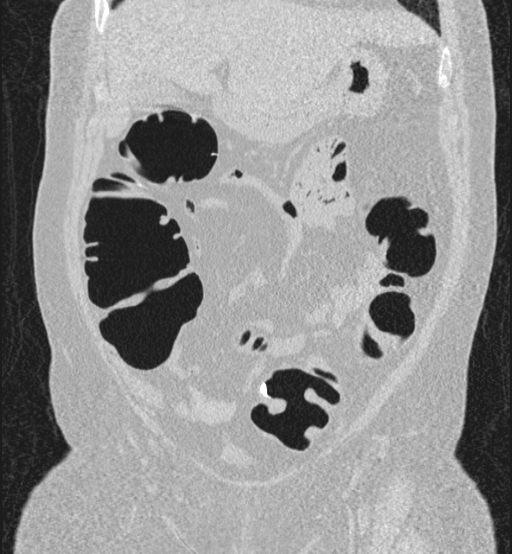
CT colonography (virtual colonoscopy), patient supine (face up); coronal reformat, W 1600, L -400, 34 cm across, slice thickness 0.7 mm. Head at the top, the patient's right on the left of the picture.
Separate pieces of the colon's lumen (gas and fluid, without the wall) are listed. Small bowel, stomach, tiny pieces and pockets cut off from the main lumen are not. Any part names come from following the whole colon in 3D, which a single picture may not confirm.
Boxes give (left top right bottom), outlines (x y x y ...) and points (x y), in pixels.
The open lumen of the colon shows in 8 places.
Upper cecum or lowest ascending colon, on the patient's right, at (84 198 188 307): 4.9 cm wide, no fluid. Upper cecum or lowest ascending colon, on the patient's right, at (93 179 121 190): 0.8 cm wide, filled with gas. Cecum, on the patient's right, at outline (192 273 197 275 202 292 195 315 179 326 163 361 146 369 132 366 102 335 101 321 109 313 136 306 152 291 162 291): 4.0 cm wide, filled with gas. Hepatic flexure, on the patient's right, at (119 110 216 182): 3.9 cm wide, filled with gas. Sigmoid colon, near the midline, at outline (292 369 320 378 338 394 338 400 330 402 312 387 308 386 303 391 304 400 327 415 323 426 312 424 305 429 302 436 308 443 303 449 291 447 275 434 263 430 251 415 258 405 266 407 271 415 285 411 288 402 280 396 268 394 266 382 276 371): 2.1 cm wide, gas-filled; some tagged residue lies along the wall. Sigmoid colon, on the patient's left, at (364 336 380 357): 0.8 cm wide, no fluid. Transverse colon, on the patient's left, at outline (392 198 406 200 407 210 419 209 426 214 425 226 416 228 419 235 432 236 434 241 434 259 425 273 410 275 389 267 389 237 386 235 379 242 380 236 370 233 366 226 366 219 374 206 382 199): 2.7 cm wide, gas-filled, no fluid. Sigmoid-descending junction, on the patient's left, at (370 292 413 336): 2.5 cm wide, gas-filled, no fluid.